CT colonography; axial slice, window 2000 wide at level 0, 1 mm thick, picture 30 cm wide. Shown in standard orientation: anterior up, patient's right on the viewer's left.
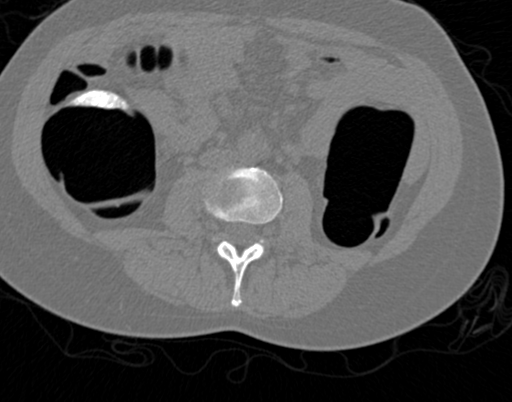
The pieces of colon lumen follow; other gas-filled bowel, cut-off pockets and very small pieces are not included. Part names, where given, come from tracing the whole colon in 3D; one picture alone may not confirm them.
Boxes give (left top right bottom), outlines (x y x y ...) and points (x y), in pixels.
The fluid lies against the front wall of the bowel, so the patient is prone.
Level: about 4 cm above the top of the iliac crests. 4 separate pieces of colon lumen.
Ascending colon, on the patient's right, at (42 90 154 201): 5.2 cm wide, about 10% fluid, tagged (1000 HU), up to 12 mm deep, fluid at (71 90 126 110). Ascending colon, on the patient's right, at (96 203 139 217): 0.6 cm wide, filled with gas. Transverse colon, on the patient's right, at (141 47 170 70): 0.8 cm wide, gas only. Descending colon, on the patient's left, at (323 107 413 246): 4.4 cm wide, gas only.
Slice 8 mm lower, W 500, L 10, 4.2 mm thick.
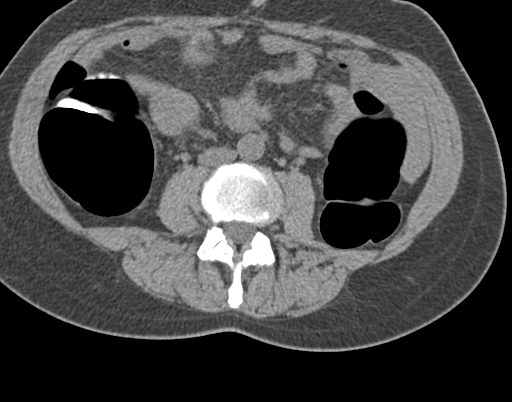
4 separate pieces of colon lumen.
Cecum-ascending junction, on the patient's right, at (40 99 152 214): 5.0 cm wide, 5% of it is fluid, tagged bright, near 1170 HU, fluid at (58 99 96 115). Cecum-ascending junction, on the patient's right, at (75 75 133 107): 1.8 cm wide, 10% of it is fluid, contrast-tagged, about 250 HU, up to 4 mm deep, fluid at (90 75 117 80). Descending colon, on the patient's left, at (321 204 398 246): 2.4 cm wide, filled with gas. Descending colon, on the patient's left, at (325 122 403 198): 3.9 cm wide, gas only.
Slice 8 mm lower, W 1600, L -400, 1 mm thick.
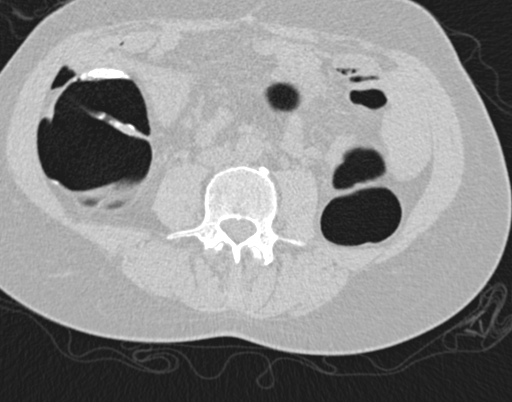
4 separate pieces of colon lumen.
Cecum-ascending junction, on the patient's right, at (38 69 150 189): 4.2 cm wide, about 5% fluid, contrast-tagged, about 720 HU, up to 8 mm deep, fluid at (79 69 128 81). Sigmoid colon, near the midline, at (269 84 296 109): 1.3 cm wide, gas only. Descending colon, on the patient's left, at (321 188 400 244): 3.0 cm wide, gas-filled, no fluid. Descending colon, on the patient's left, at (333 149 383 187): 1.8 cm wide, gas-filled, no fluid.